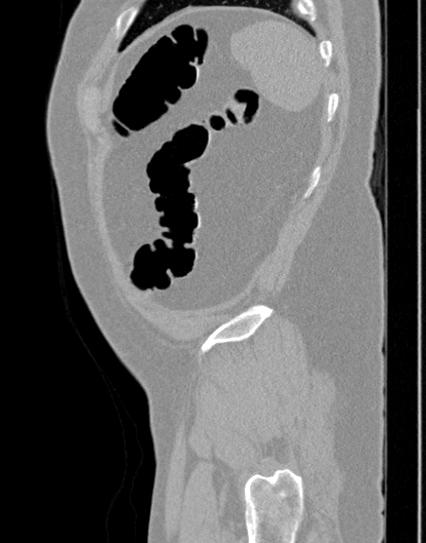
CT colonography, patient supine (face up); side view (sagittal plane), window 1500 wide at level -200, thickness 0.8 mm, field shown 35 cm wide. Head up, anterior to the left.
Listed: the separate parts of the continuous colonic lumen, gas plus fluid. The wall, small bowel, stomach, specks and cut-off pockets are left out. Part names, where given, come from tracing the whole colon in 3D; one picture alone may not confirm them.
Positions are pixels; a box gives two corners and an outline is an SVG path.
The plane lies 13 cm left of the midline. Colon lumen: 5 pieces.
1. Splenic flexure running into the transverse colon: outline M180 25L191 27L196 42L197 30L206 34L201 62L197 56L188 61L195 70L194 82L187 88L177 85L180 95L174 102L163 101L167 107L164 112L142 128L130 129L115 115L114 101L152 46L164 36L173 44L178 43L172 32Z; 3.8 cm wide; filled with gas.
2. Transverse colon: x1=114 y1=122 x2=127 y2=135; 0.6 cm wide; gas-filled, no fluid.
3. Descending colon: outline M191 125L201 126L207 133L200 155L182 164L189 170L186 191L193 195L191 211L196 214L191 241L182 245L194 253L191 269L175 276L168 267L167 287L141 289L131 278L136 253L147 244L154 252L157 240L168 249L174 247V241L163 235L170 228L160 223L165 213L156 208L155 201L161 195L151 190L148 164L177 132Z; 2.9 cm wide; gas, with bright residue at its wall.
4. Descending colon: x1=211 y1=116 x2=224 y2=129; 1.0 cm wide; no fluid.
5. Descending colon: outline M239 90H246L250 92L251 91L257 96V107L251 115L249 121L247 122L246 119L249 118L245 116L247 102L240 101L235 96Z; 1.0 cm wide; gas only.